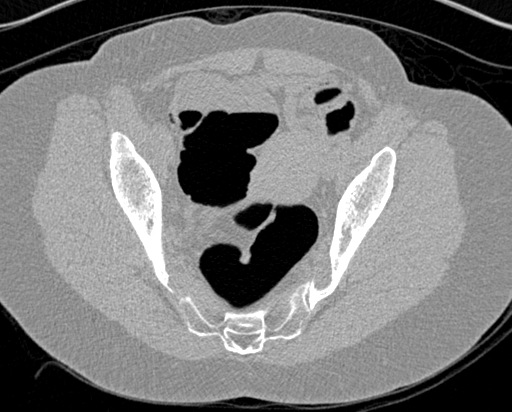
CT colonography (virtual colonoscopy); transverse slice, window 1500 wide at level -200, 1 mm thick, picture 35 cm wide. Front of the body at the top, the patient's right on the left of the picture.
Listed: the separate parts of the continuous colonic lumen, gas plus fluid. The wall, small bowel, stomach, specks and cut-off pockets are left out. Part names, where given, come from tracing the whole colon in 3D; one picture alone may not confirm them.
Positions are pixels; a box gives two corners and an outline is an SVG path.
The fluid lies against the front wall of the bowel, so the patient is prone (face down).
The slice lies about 8 cm below the top of the iliac crests. 4 separate pieces of colon lumen.
1. Loop of colon, near the midline: outline M240 95L270 99L276 107L272 114L277 125L262 142L245 149L255 162L248 172L243 197L222 206L194 201L182 188L178 176L181 152L186 149L185 137L211 112L232 114L230 102Z; 4.7 cm wide; about 10% fluid, untagged (40 HU), up to 13 mm deep, fluid at x1=229 y1=95 x2=276 y2=113.
2. Loop of colon, on the patient's right: x1=179 y1=111 x2=201 y2=129; 1.1 cm wide; gas-filled, no fluid.
3. Loop of colon, across the midline: outline M293 206H304L316 217L315 240L262 296L242 306L233 305L215 291L202 272V255L213 246L228 245L239 251L237 260L247 265L252 256L251 246L261 230L275 220L276 208Z; 3.2 cm wide; no fluid.
4. Loop of colon, near the midline: outline M257 204L271 205V208L267 216L258 225L249 228L244 224L237 222L236 216L239 213Z; 1.3 cm wide; gas only.
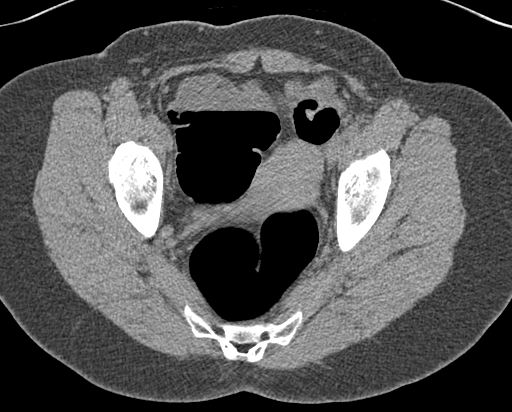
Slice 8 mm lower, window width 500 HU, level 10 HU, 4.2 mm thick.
Colon lumen: 2 pieces.
1. Loop of colon, near the midline: x1=177 y1=87 x2=278 y2=200; 4.9 cm wide; about 20% fluid, not tagged, about 40 HU, up to 19 mm deep, fluid at x1=186 y1=87 x2=271 y2=113.
2. Loop of colon, across the midline: outline M297 213H306L313 219L317 232L309 260L259 313L231 319L219 312L191 269L198 245L218 232L244 234L255 245L252 269L260 276L265 223L274 216Z; 4.2 cm wide; no fluid.
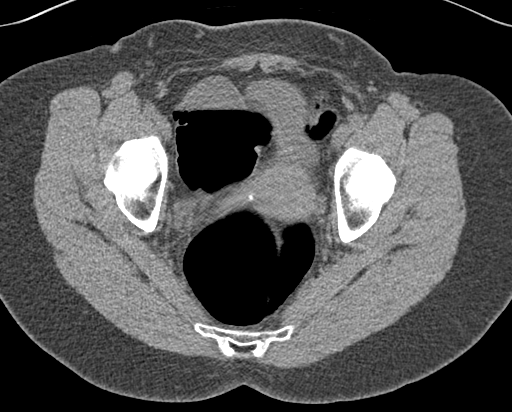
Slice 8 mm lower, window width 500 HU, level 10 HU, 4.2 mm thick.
The open lumen of the colon shows in 3 places.
1. Loop of colon, on the patient's right: x1=174 y1=84 x2=267 y2=188; 4.9 cm wide; fluid fills about 20%, untagged (40 HU), up to 21 mm deep, fluid at x1=177 y1=84 x2=248 y2=113.
2. Loop of colon, near the midline: x1=185 y1=219 x2=273 y2=324; 5.8 cm wide; filled with gas.
3. Loop of colon: outline M297 229H305L310 239L312 245L311 261L294 287L276 307L271 309L274 293L278 287L280 265L286 254V246L291 234Z; 1.9 cm wide; gas-filled, no fluid.